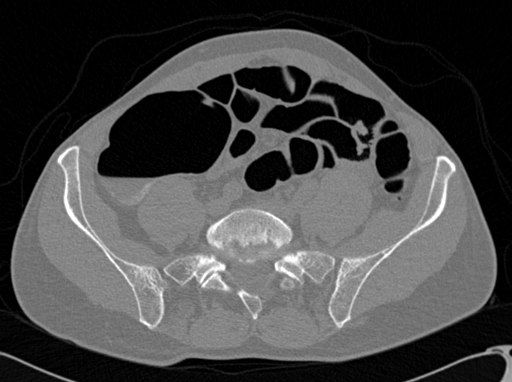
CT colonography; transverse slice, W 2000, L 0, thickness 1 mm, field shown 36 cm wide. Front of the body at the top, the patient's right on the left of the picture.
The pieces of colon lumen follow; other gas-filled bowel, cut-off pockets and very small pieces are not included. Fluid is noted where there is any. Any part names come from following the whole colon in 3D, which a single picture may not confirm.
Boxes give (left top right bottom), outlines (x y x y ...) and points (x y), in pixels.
Position: supine (face up), as the fluid layers on the posterior side.
The slice lies about 4 cm below the iliac crests. The open lumen of the colon shows in 6 places.
1. Cecum, on the patient's right: outline (184 91 195 91 203 97 202 104 213 108 216 103 227 112 230 128 219 154 201 172 156 175 156 181 136 205 113 198 102 188 98 170 100 155 110 146 111 128 145 97); 5.7 cm wide; 10% of it is fluid, not tagged, about 40 HU, up to 22 mm deep, fluid at (100 175 157 206).
2. Sigmoid colon, near the midline: (245 151 290 190); 2.1 cm wide.
3. Sigmoid colon, on the patient's left: (290 138 317 173); 1.8 cm wide.
4. Sigmoid-descending junction, on the patient's left: (376 133 408 177); 2.2 cm wide.
5. Sigmoid colon near the descending colon, on the patient's left: (381 121 396 132); 0.7 cm wide.
6. Sigmoid-descending junction, on the patient's left: (385 181 401 191); 0.7 cm wide.